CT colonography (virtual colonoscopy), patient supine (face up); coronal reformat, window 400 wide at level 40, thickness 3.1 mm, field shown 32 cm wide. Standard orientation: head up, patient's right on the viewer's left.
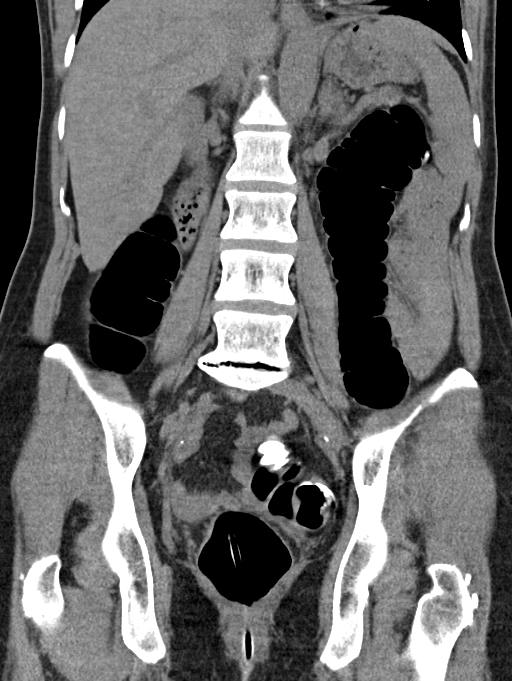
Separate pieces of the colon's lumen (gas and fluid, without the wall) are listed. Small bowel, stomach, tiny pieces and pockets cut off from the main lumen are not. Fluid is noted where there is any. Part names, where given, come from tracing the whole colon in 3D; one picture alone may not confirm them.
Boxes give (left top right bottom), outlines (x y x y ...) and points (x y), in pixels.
9 separate pieces of colon lumen.
1. Colon, on the patient's right: (93 328 142 369); 2.0 cm wide.
2. Colon, on the patient's right: (94 233 177 334); 3.0 cm wide.
3. Colon, on the patient's right: (145 222 171 236); 0.8 cm wide.
4. Colon, near the midline: outline (228 515 248 516 259 521 277 538 289 558 289 565 265 592 249 602 245 598 226 596 200 567 201 555 212 540 218 521) (less an island that is not lumen, at outline (228 524 235 529 242 551 244 584 246 586 247 593 247 596 243 598 240 596 238 588 239 584 230 561 227 542 225 540 225 531)); 2.7 cm wide.
5. Colon, near the midline: (253 471 273 496); 1.1 cm wide.
6. Colon, near the midline: (261 441 285 466); 1.2 cm wide; fluid-filled, almost no gas, tagged (1140 HU).
7. Colon, near the midline: (270 486 290 511); 1.0 cm wide.
8. Colon, on the patient's left: (298 486 321 527); 1.2 cm wide; gas, with bright residue at its wall.
9. Colon, on the patient's left: outline (398 108 415 115 424 146 419 164 405 166 410 173 402 186 378 185 393 193 380 240 385 253 373 261 383 267 374 282 385 292 377 298 380 312 363 318 385 320 386 345 396 350 407 378 396 400 367 404 345 382 353 370 342 366 341 280 318 178 324 169 340 172 329 164 331 154 347 150 346 140 360 144 352 134 370 115 385 113 401 126 393 113); 3.8 cm wide.